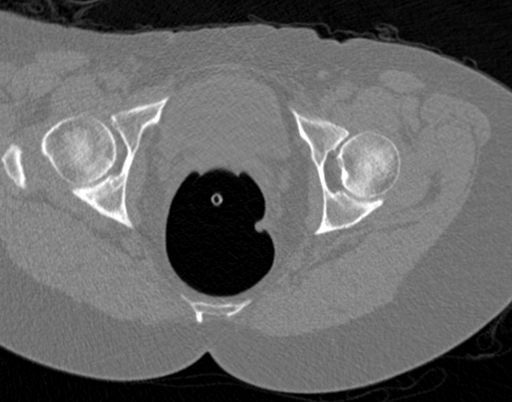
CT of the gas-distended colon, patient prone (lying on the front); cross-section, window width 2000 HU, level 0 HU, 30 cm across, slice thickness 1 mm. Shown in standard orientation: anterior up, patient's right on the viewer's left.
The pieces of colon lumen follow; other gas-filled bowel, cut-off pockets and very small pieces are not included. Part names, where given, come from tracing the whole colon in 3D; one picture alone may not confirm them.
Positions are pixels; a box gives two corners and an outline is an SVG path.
Height: about 13 cm below the top of the iliac crests. Colon lumen: one piece.
Rectum at x1=166 y1=170 x2=273 y2=295: 5.2 cm wide, gas only.